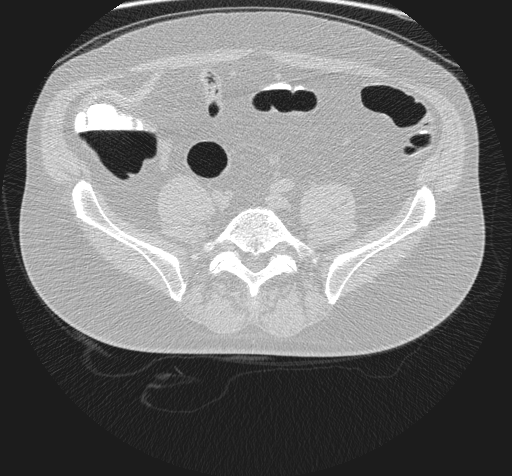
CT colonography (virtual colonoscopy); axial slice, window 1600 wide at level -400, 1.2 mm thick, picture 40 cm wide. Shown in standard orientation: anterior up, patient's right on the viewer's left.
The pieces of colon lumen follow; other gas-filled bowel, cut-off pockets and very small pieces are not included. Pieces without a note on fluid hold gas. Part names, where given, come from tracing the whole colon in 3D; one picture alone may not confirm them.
Positions are pixels; a box gives two corners and an outline is an SVG path.
The fluid lies against the anterior wall of the bowel, so the patient is prone (face down).
The slice lies about 2 cm below the iliac crests. 5 separate pieces of colon lumen.
| Part | Side | Place | Width | Content |
| --- | --- | --- | --- | --- |
| cecum | on the patient's right | outline M95 104L109 105L119 115L130 117L133 123L139 121L144 127L152 129L147 133L155 139L154 154L141 161L137 172L127 171L125 178L117 176L77 131V115Z | 3.9 cm | 40% of it is fluid, contrast-tagged, about 1030 HU, up to 23 mm deep, fluid at x1=77 y1=104 x2=152 y2=133 |
| sigmoid colon | on the patient's right | x1=187 y1=142 x2=226 y2=177 | 2.6 cm | gas |
| sigmoid colon | near the midline | x1=254 y1=84 x2=315 y2=111 | 2.0 cm | 15% of it is fluid, tagged bright, near 800 HU, up to 7 mm deep, fluid at x1=264 y1=84 x2=303 y2=92 |
| junction of the sigmoid and descending colon | on the patient's left | outline M370 86H386L401 91L410 96L415 104L420 103L425 112L415 123L399 126L388 114L373 110L364 104L362 90Z | 2.1 cm | gas |
| junction of the sigmoid and descending colon | on the patient's left | x1=411 y1=135 x2=428 y2=145 | 0.8 cm | gas |